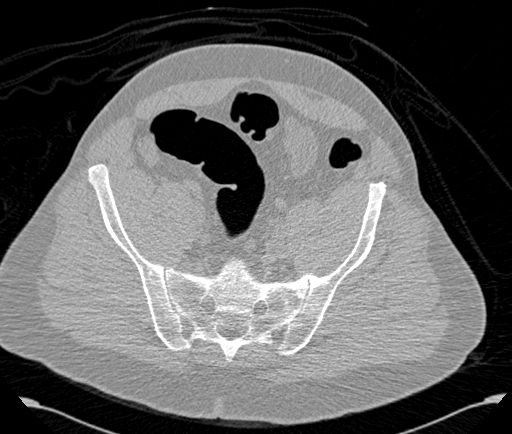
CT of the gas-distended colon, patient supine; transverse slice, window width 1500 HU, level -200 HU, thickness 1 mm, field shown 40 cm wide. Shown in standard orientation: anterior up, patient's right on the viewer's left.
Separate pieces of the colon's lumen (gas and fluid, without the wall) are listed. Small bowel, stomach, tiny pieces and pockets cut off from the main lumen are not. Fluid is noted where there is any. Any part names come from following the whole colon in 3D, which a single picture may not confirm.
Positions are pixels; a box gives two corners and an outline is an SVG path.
The slice lies about 7 cm below the iliac crests. The open lumen of the colon shows in 3 places.
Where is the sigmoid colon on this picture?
Sigmoid colon near the rectum, near the midline, outline M172 110L193 112L195 122L203 118L223 125L250 149L264 185L245 229L230 233L217 207L219 191H235V182H216L202 170L203 160L193 163L178 158L156 143L152 122Z, 3.6 cm wide; near the midline, x1=231 y1=93 x2=278 y2=139, 2.6 cm wide; on the patient's left, x1=329 y1=138 x2=360 y2=167, 1.8 cm wide.
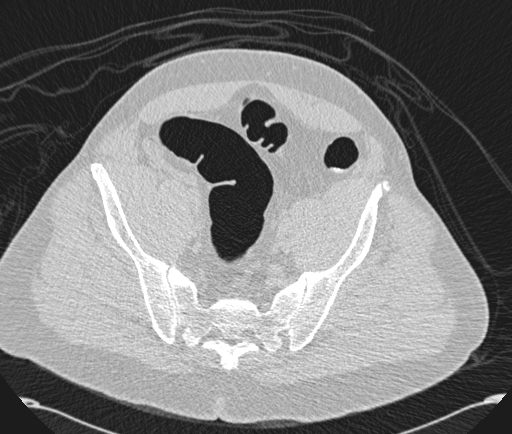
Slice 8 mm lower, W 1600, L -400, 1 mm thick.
3 separate pieces of colon lumen.
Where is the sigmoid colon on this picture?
Sigmoid colon near the rectum, near the midline, outline M178 117L232 130L253 149L271 176L272 189L262 212L261 229L253 243L231 259L221 257L213 243L209 196L213 188L234 186L237 182L234 178L207 180L197 166L204 158L203 153L192 162L163 143L162 125Z, 4.0 cm wide; near the midline, outline M255 100L265 103L274 112L273 116L263 122L266 128L276 123H281L286 128L284 142L274 151H269L274 146L272 142L265 146L262 145L265 139L262 136L256 140H251L247 134L249 124L247 122L244 125L242 124V112L244 108Z, 1.8 cm wide; on the patient's left, x1=324 y1=137 x2=357 y2=167, 2.2 cm wide, gas-filled; some tagged residue lies along the wall.
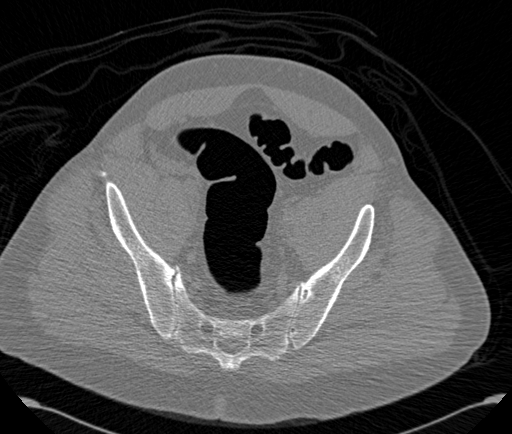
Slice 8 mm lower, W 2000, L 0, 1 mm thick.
The open lumen of the colon shows in 3 places.
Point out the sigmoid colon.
Stretch from the rectum to the sigmoid colon, near the midline, outline M191 129H215L237 137L257 152L274 177L275 189L266 208L264 233L254 243L261 253L259 282L254 287L228 290L210 270L203 238L209 218L208 190L213 184L234 181L237 176L207 179L201 173L197 159L206 142L192 153L179 140L181 133Z, 4.7 cm wide; on the patient's left, outline M253 115L260 116L263 121L279 120L285 124L290 138L288 142L280 144L278 148L283 150L289 147L292 150L293 155L289 159L291 165L297 161L303 162L305 173L303 177L291 178L286 175L283 170L287 162L284 161L279 165L274 164L271 156L264 152L267 145L265 143L258 145V136L251 134L249 126Z, 2.0 cm wide; on the patient's left, outline M335 141L349 147L352 155L351 160L342 168L336 170L331 169L329 164L324 160L322 162V172L318 174L314 173L309 169V164L313 157L322 147L325 146L330 148Z, 1.7 cm wide.